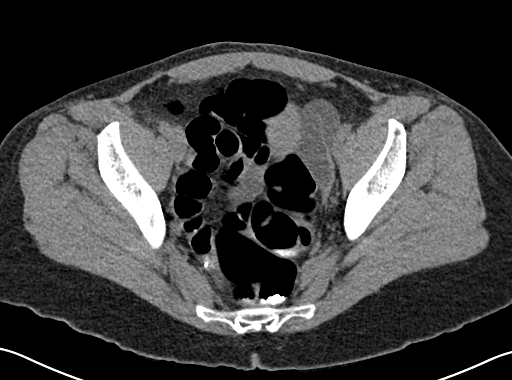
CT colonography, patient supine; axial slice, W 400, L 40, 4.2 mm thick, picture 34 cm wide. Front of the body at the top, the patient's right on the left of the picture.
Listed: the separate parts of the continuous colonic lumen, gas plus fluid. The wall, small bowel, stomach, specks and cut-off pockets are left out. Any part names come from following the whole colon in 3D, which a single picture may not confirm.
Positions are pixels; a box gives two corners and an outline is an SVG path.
The slice lies about 10 cm below the top of the iliac crests. The open lumen of the colon shows in 5 places.
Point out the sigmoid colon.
Sigmoid colon near the rectum, near the midline, outline M226 235L241 238L273 257L292 264L294 274L284 299L277 302L265 299L261 293L265 281L263 274L241 281L224 270L220 240Z, 2.5 cm wide, fluid fills about 5%, tagged bright, near 610 HU, up to 7 mm deep, fluid at x1=265 y1=292 x2=286 y2=302; near the midline, x1=254 y1=205 x2=267 y2=223, 0.6 cm wide, no fluid; near the midline, x1=257 y1=215 x2=295 y2=246, 1.7 cm wide, gas only; near the midline, outline M291 156L298 159L313 182V189L305 196L310 203L307 207L284 205L276 202L270 196L271 193L283 196L285 191L279 182L275 180L271 183L267 182L268 171L283 164Z, 1.9 cm wide, gas only.
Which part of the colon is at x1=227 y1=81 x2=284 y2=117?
Transverse colon, 2.2 cm wide, no fluid.